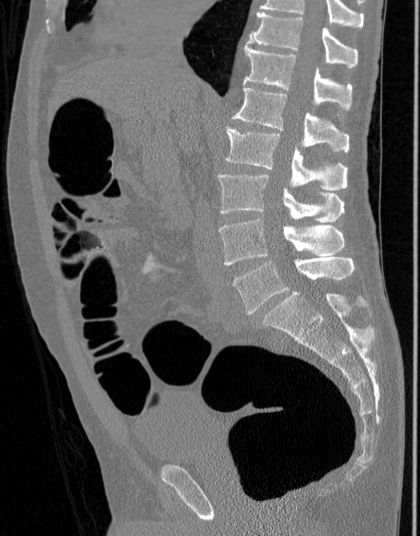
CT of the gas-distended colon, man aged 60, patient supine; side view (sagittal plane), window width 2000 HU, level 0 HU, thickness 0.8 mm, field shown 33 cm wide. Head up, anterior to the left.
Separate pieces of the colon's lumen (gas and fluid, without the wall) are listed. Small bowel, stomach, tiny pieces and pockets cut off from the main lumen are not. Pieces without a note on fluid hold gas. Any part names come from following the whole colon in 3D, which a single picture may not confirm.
In pixels: boxes by their left, top, right and bottom edges, outlines as x,y pairs in turn, points as (x, y).
The plane lies in the midline. The open lumen of the colon shows in 7 places.
1. Transverse colon: (l=49, t=98, r=112, b=195); 4.8 cm wide.
2. Sigmoid colon: (l=81, t=257, r=116, b=318); 2.8 cm wide.
3. Sigmoid colon: (l=84, t=321, r=117, b=347); 1.7 cm wide.
4. Sigmoid colon: (l=94, t=340, r=122, b=356); 0.5 cm wide.
5. Sigmoid colon: (l=95, t=353, r=149, b=414); 3.4 cm wide.
6. Sigmoid colon: (l=143, t=321, r=210, b=384); 4.4 cm wide.
7. Rectum near the sigmoid colon: (l=202, t=346, r=354, b=500); 6.2 cm wide; gas-filled; some tagged residue lies along the wall.